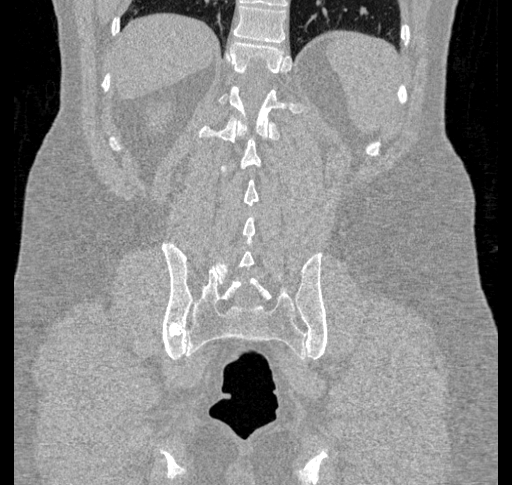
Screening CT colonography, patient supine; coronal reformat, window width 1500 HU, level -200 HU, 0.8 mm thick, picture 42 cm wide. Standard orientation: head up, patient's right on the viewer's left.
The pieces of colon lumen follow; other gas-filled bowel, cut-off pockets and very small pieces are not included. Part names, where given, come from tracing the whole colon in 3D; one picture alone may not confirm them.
Boxes give (left top right bottom), outlines (x y x y ...) and points (x y), in pixels.
One piece of colon lumen.
Rectum, near the midline, at outline (252 352 266 360 277 406 273 420 257 426 243 438 228 423 211 416 210 409 232 396 222 390 227 365): 3.7 cm wide, gas-filled, no fluid.